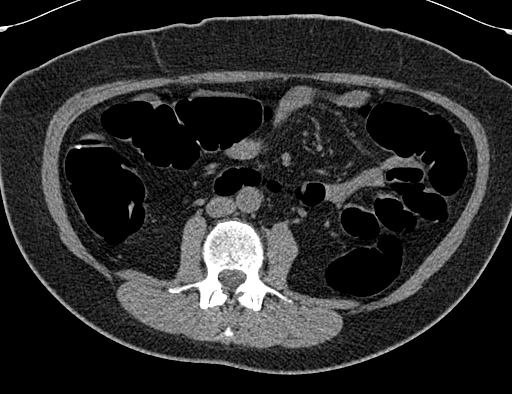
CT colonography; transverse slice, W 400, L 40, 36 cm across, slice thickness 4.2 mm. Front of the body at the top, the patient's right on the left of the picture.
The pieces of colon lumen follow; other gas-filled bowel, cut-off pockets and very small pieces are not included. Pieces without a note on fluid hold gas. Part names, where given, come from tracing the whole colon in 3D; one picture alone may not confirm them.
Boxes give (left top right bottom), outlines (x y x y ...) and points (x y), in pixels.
The fluid lies against the front wall of the bowel, so the patient is prone.
Height: about 6 cm above the iliac crests. The open lumen of the colon shows in 4 places.
1. Cecum near the ascending colon, on the patient's right: (66 143 143 234); 3.8 cm wide; under 5% fluid, not tagged, about 50 HU, up to 6 mm deep, fluid at (73 143 107 150).
2. Transverse colon, on the patient's right: outline (204 91 248 96 249 102 260 106 260 121 224 147 218 141 216 148 208 149 195 138 197 155 186 167 175 166 172 161 167 165 153 163 142 146 135 145 135 132 122 137 103 123 104 115 114 106 146 103 155 115 161 106 168 107 177 125 185 131 187 124 178 114 177 104 185 100 190 104); 3.6 cm wide; 5% of it is fluid, untagged (0 HU), up to 7 mm deep, fluid at (195 91 250 100).
3. Descending colon, on the patient's left: outline (388 239 397 246 398 269 386 285 368 294 357 294 335 287 330 282 328 273 332 265 356 250 372 250 392 262 392 258 383 248 384 242); 3.2 cm wide.
4. Transverse colon, on the patient's left: outline (383 104 417 110 438 118 449 127 465 159 465 173 453 191 445 193 435 186 431 172 437 159 423 160 425 148 418 154 413 150 400 155 371 134 368 129 370 115); 3.1 cm wide.